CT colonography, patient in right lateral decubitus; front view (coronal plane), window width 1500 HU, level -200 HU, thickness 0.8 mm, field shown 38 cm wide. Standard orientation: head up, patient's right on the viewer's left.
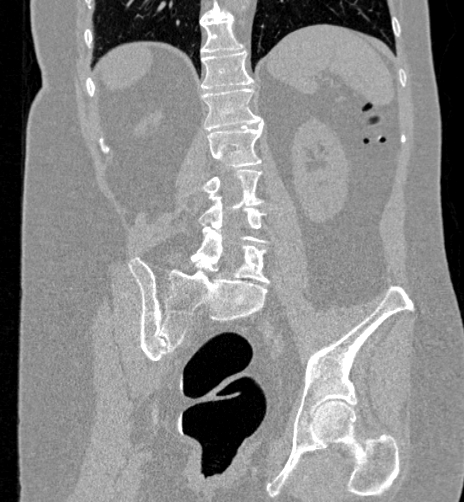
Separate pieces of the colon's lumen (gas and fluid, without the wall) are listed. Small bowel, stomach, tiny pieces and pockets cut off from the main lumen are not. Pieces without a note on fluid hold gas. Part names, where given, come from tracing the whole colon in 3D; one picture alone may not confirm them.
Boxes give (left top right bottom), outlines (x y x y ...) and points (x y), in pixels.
Colon lumen: 2 pieces.
1. Rectum, near the midline: outline (241 378 253 380 261 390 264 414 255 430 238 445 227 467 220 473 205 476 202 445 183 431 182 435 178 430 178 418 181 413 182 432 183 413 189 407 240 395 240 390 217 394); 4.2 cm wide; a trace of fluid.
2. Upper rectum or lowest sigmoid colon, near the midline: outline (222 333 236 333 244 338 251 348 248 363 240 371 227 375 204 394 195 398 186 395 186 365 200 348); 3.3 cm wide; gas-filled; some tagged residue lies along the wall.